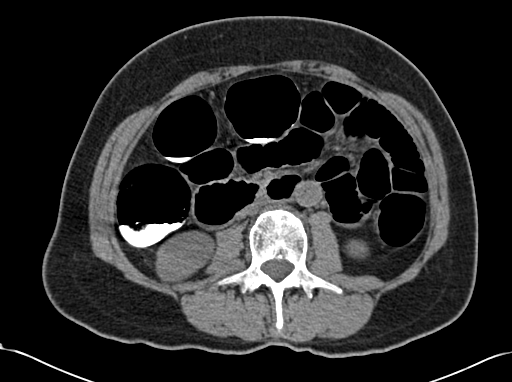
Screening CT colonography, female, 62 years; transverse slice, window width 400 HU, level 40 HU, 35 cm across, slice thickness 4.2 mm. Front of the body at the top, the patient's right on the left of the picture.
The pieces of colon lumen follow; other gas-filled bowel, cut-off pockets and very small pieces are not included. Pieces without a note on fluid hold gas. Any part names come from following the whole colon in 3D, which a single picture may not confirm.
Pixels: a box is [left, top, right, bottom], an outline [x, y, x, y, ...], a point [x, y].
Position: supine, as the fluid layers on the back side.
Height: about 4 cm above the top of the iliac crests. 4 separate pieces of colon lumen.
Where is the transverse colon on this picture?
On the patient's right, [154, 98, 215, 161], 3.7 cm wide, 5% of it is fluid, tagged bright, near 910 HU, up to 4 mm deep, fluid at [167, 156, 188, 161]; near the midline, [226, 76, 298, 142], 3.9 cm wide, under 5% fluid, tagged (1500 HU), up to 5 mm deep, fluid at [247, 136, 271, 142].
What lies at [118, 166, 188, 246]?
Ascending colon, 3.8 cm wide, fluid fills about 30%, contrast-tagged, about 810 HU, up to 22 mm deep, fluid at [120, 215, 184, 246].
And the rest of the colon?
Descending colon, on the patient's left, [380, 195, 422, 244], 2.6 cm wide.